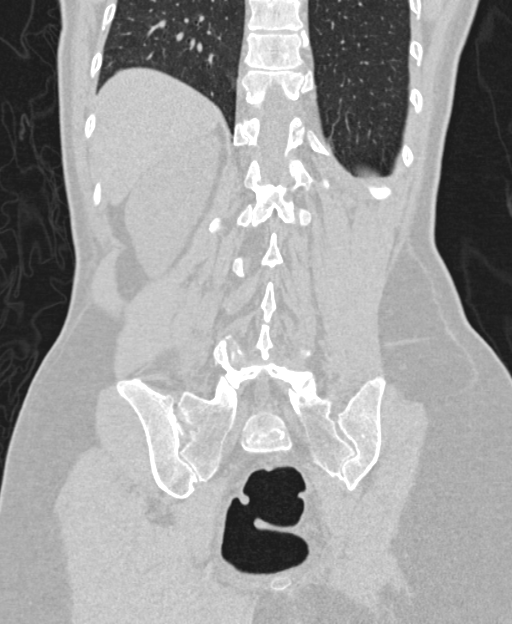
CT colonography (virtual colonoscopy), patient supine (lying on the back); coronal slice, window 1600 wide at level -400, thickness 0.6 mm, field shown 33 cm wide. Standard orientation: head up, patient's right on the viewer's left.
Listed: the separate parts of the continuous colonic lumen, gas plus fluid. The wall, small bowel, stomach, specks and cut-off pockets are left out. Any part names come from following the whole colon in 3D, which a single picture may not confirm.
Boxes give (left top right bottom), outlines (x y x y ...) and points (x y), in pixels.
Colon lumen: one piece.
1. Colonic loop, near the midline: (222 467 307 572); 3.0 cm wide; gas only.